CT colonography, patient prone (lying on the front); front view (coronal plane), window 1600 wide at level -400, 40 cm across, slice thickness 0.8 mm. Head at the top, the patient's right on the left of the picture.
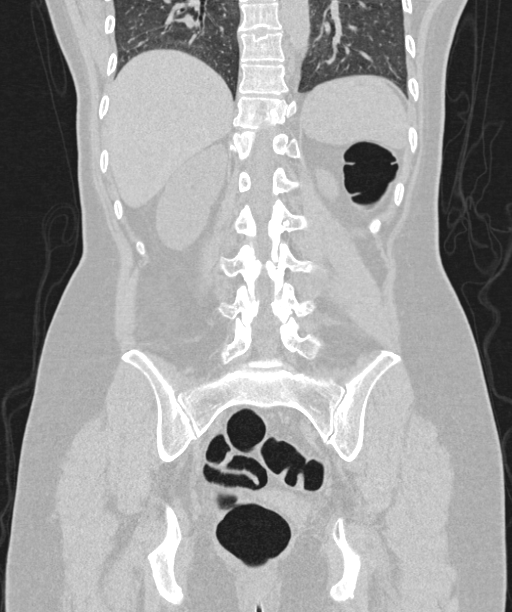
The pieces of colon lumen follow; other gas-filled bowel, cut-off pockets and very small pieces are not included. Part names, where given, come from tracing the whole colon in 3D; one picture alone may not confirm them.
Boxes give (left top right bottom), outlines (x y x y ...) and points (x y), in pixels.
5 separate pieces of colon lumen.
| Part | Side | Place | Width | Content |
| --- | --- | --- | --- | --- |
| rectum | near the midline | (216 505 289 564) | 4.3 cm | gas-filled, no fluid |
| rectum | - | (222 497 235 505) | 0.6 cm | gas-filled, no fluid |
| sigmoid colon | near the midline | (227 409 264 450) | 2.7 cm | no fluid |
| sigmoid colon | near the midline | outline (271 438 276 442 283 441 292 446 304 458 305 465 312 460 321 465 322 479 316 489 305 488 305 476 302 470 296 474 295 483 291 485 285 481 289 466 278 473 268 467 261 450 264 443) | 2.1 cm | gas only |
| descending colon running into the splenic flexure | on the patient's left | (344 142 397 203) | 3.0 cm | filled with gas |